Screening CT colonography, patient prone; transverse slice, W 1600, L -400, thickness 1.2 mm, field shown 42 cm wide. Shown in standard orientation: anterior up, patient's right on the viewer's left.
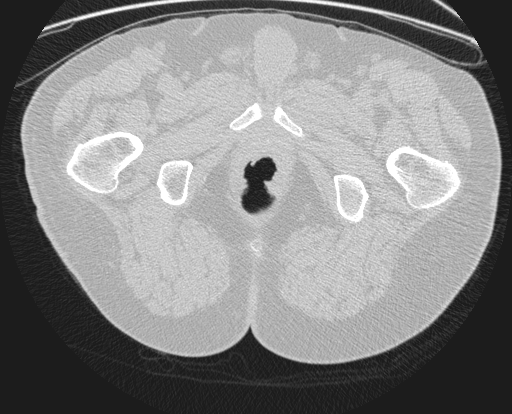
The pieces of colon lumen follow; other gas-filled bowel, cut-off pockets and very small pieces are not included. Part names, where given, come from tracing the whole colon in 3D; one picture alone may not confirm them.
Pixels: a box is [left, top, right, bottom], an outline [x, y, x, y, ...], a point [x, y].
The slice lies about 19 cm below the top of the iliac crests. One piece of colon lumen.
1. Rectum, near the midline: outline [263, 158, 271, 159, 275, 169, 270, 179, 264, 179, 262, 181, 263, 188, 269, 196, 268, 200, 270, 202, 264, 206, 258, 207, 255, 211, 250, 211, 245, 208, 242, 202, 243, 196, 247, 193, 249, 188, 248, 179, 245, 177, 245, 168, 249, 163, 249, 165, 253, 167]; 1.7 cm wide; gas only.